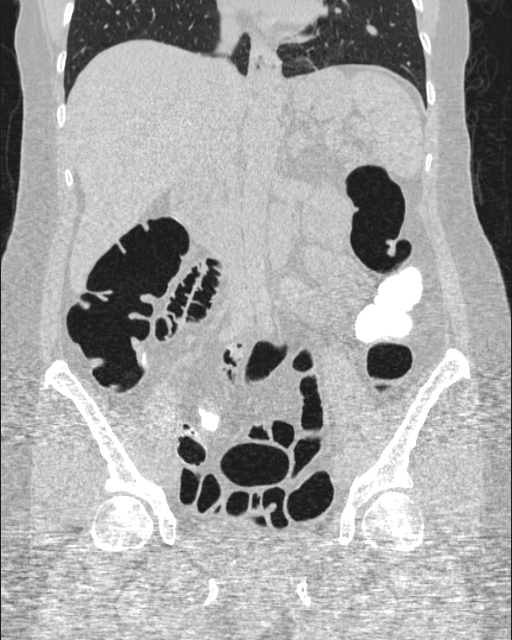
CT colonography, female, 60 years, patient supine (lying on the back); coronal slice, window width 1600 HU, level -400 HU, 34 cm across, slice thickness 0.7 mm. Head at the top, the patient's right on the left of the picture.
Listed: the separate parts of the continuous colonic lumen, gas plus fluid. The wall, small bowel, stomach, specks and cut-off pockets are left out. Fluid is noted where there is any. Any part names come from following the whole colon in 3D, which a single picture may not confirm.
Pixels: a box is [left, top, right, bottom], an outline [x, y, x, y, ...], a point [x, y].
6 separate pieces of colon lumen.
1. Ascending colon near the cecum, on the patient's right: outline [162, 217, 183, 227, 187, 250, 178, 255, 178, 269, 160, 296, 150, 292, 139, 294, 142, 303, 150, 304, 151, 314, 127, 313, 130, 321, 148, 322, 148, 333, 143, 339, 129, 337, 142, 372, 140, 377, 124, 390, 119, 383, 103, 385, 93, 370, 106, 361, 101, 356, 87, 356, 73, 340, 68, 313, 76, 305, 83, 310, 90, 308, 91, 303, 82, 298, 86, 293, 108, 301, 106, 296, 113, 290, 87, 288, 93, 268, 114, 245, 125, 254, 121, 237, 138, 224, 147, 232, 148, 221]; 3.6 cm wide.
2. Sigmoid colon, near the midline: [221, 444, 288, 486]; 2.8 cm wide.
3. Sigmoid colon, on the patient's left: [288, 473, 332, 520]; 2.2 cm wide.
4. Descending colon near the left colic (splenic) flexure, on the patient's left: [347, 166, 410, 272]; 3.1 cm wide.
5. Transverse colon, on the patient's left: outline [407, 267, 416, 268, 421, 278, 419, 298, 404, 312, 411, 321, 408, 333, 372, 341, 359, 339, 355, 329, 358, 316, 375, 303, 380, 285]; 2.5 cm wide; fluid-filled, almost no gas, contrast-tagged, about 1270 HU.
6. Junction of the sigmoid and descending colon, on the patient's left: [368, 344, 411, 378]; 2.3 cm wide.